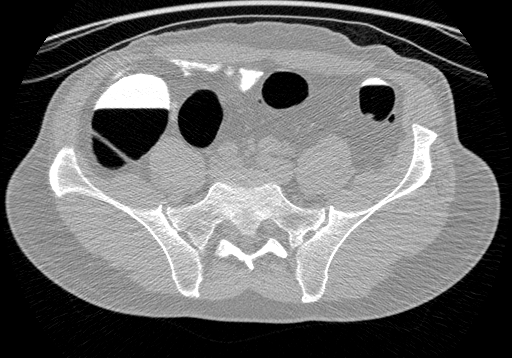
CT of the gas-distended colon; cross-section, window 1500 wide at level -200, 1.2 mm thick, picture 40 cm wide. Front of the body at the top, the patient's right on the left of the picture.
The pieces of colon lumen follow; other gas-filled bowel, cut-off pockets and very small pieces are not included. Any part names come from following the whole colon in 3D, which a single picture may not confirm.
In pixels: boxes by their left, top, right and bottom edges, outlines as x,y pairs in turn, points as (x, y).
Position: prone, as the fluid layers on the front side.
Level: about 6 cm below the top of the iliac crests. The open lumen of the colon shows in 5 places.
1. Cecum near the ascending colon, on the patient's right: (l=92, t=74, r=169, b=158); 5.4 cm wide; about 45% fluid, tagged bright, near 770 HU, up to 30 mm deep, fluid at (l=94, t=74, r=169, b=111).
2. Cecum-ascending junction, on the patient's right: outline (93,138,112,150,111,151,114,152,116,154,115,155,123,161,122,164,116,166,103,165,95,153,93,147); 1.2 cm wide; gas-filled, no fluid.
3. Sigmoid colon, on the patient's right: (l=178, t=90, r=222, b=147); 3.3 cm wide; gas-filled, no fluid.
4. Sigmoid colon, near the midline: (l=262, t=72, r=307, b=108); 2.8 cm wide; no fluid.
5. Sigmoid colon, on the patient's left: (l=360, t=78, r=394, b=120); 2.5 cm wide; 15% of it is fluid, tagged bright, near 670 HU, up to 8 mm deep, fluid at (l=362, t=78, r=387, b=87).